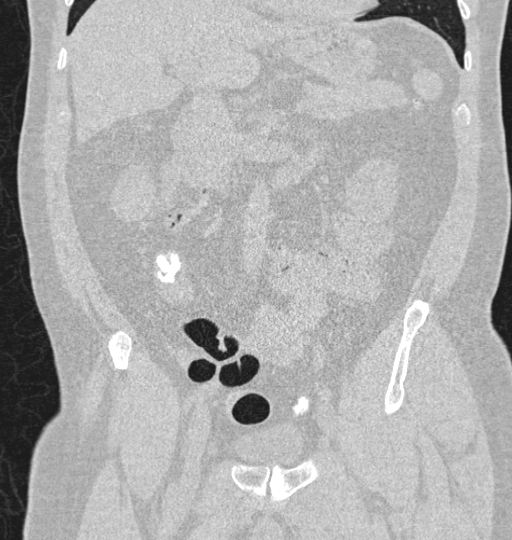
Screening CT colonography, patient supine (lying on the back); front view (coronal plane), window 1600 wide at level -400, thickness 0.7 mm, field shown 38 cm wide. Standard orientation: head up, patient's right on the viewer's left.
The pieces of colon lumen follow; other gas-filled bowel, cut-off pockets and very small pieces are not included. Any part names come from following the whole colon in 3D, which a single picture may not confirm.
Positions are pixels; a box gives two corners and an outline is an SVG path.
2 separate pieces of colon lumen.
1. Colonic loop, near the midline: x1=233 y1=394 x2=268 y2=424; 2.1 cm wide; no fluid.
2. Colonic loop, on the patient's left: x1=295 y1=401 x2=308 y2=413; 0.8 cm wide; fluid-filled, almost no gas, tagged (620 HU).